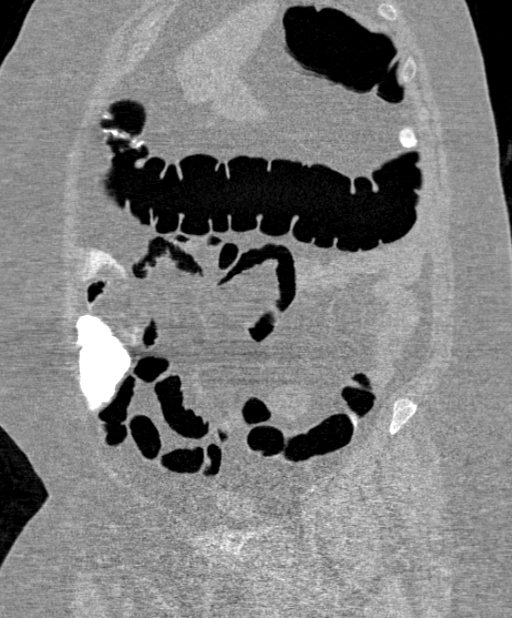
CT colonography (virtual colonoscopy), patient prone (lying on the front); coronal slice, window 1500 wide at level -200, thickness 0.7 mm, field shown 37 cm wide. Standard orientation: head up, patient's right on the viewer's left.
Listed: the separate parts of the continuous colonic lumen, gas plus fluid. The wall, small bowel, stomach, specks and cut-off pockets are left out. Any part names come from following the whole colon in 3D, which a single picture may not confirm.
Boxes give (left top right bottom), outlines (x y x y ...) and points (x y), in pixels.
The open lumen of the colon shows in 5 places.
| Part | Side | Place | Width | Content |
| --- | --- | --- | --- | --- |
| colonic loop | on the patient's right | (76 315 129 407) | 3.5 cm | filled with fluid, tagged bright, near 2060 HU |
| colonic loop | across the midline | outline (118 101 142 109 141 131 131 137 147 153 133 167 162 160 160 180 173 165 180 182 180 162 196 154 213 158 215 172 223 164 229 180 228 163 246 156 266 161 267 172 275 160 322 165 349 180 351 195 358 178 377 193 373 173 414 152 420 174 412 189 415 219 399 238 380 238 370 249 353 251 340 249 337 236 329 246 316 244 315 236 297 239 296 213 281 234 261 230 261 212 252 229 232 229 227 213 226 230 214 230 208 218 208 230 196 234 181 229 185 214 180 211 176 228 159 232 151 206 149 222 143 223 130 200 121 205 108 188 116 153 103 123) | 4.1 cm | gas, with bright residue at its wall |
| colonic loop | near the midline | (248 427 283 455) | 1.7 cm | filled with gas |
| colonic loop | on the patient's left | outline (294 7 313 7 317 12 334 9 370 33 383 34 395 50 386 69 388 72 396 63 394 76 402 89 401 99 389 101 379 96 378 82 369 89 357 90 296 59 288 46 283 21 286 12) | 4.5 cm | gas only |
| colonic loop | on the patient's left | outline (334 415 345 415 351 424 352 431 347 443 331 451 322 454 315 453 297 461 285 455 285 448 288 446 289 440 298 435 306 435 310 429) | 2.2 cm | gas, with bright residue at its wall |